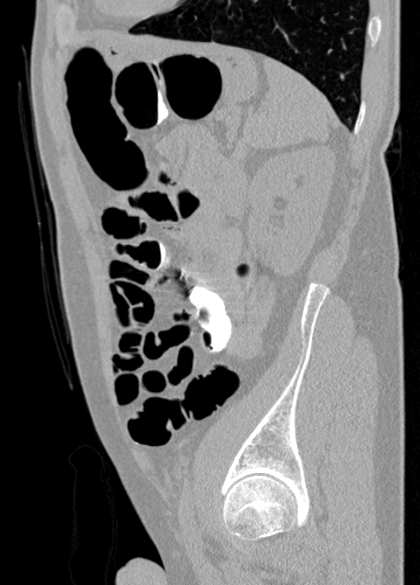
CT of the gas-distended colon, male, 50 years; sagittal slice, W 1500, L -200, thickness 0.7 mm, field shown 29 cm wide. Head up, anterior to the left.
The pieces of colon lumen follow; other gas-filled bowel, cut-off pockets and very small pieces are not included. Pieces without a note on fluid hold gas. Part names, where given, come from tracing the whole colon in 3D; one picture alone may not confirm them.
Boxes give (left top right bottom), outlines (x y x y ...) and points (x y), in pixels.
The fluid lies against the posterior wall of the bowel, so the patient is supine (face up).
The plane lies 8 cm left of the midline. The open lumen of the colon shows in 5 places.
1. Transverse colon: outline (84 48 95 50 110 70 109 103 125 127 123 140 132 141 142 154 146 175 135 187 116 189 100 178 75 136 65 76 75 55); 3.2 cm wide.
2. Transverse colon: (116 63 167 127); 2.7 cm wide; 10% of it is fluid, tagged (900 HU), up to 9 mm deep, fluid at (155 93 167 124).
3. Sigmoid colon: (128 397 184 445); 2.1 cm wide.
4. Left colic (splenic) flexure: (160 55 220 118); 3.7 cm wide.
5. Sigmoid colon: outline (218 365 234 372 238 378 236 389 221 404 216 403 215 409 210 414 195 418 193 411 189 409 188 416 181 403 186 396 185 392 188 385 194 378 199 379 200 375 203 378 210 375); 2.2 cm wide.